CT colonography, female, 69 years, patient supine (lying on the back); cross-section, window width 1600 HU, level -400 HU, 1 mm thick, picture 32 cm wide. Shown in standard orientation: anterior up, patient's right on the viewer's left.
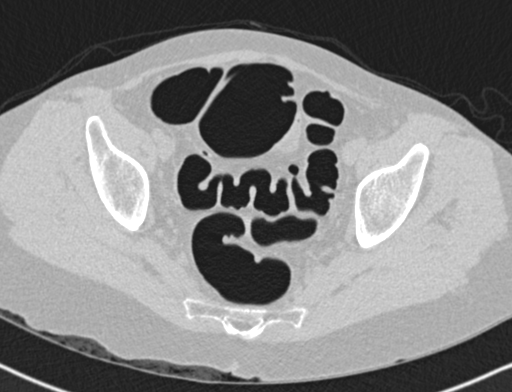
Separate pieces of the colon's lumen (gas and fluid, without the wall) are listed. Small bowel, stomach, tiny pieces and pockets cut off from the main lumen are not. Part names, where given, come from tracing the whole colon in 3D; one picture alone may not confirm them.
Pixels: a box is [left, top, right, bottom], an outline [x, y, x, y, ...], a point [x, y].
Height: about 10 cm below the iliac crests. The open lumen of the colon shows in 8 places.
1. Upper cecum or lowest ascending colon, on the patient's right: [152, 68, 222, 123]; 2.9 cm wide; gas-filled, no fluid.
2. Sigmoid colon, near the midline: outline [192, 155, 200, 157, 210, 166, 207, 175, 197, 183, 200, 191, 205, 191, 215, 177, 230, 176, 232, 184, 237, 187, 245, 173, 264, 170, 270, 177, 268, 191, 271, 194, 276, 191, 280, 180, 285, 182, 287, 208, 269, 214, 255, 207, 257, 188, 254, 184, 248, 187, 245, 205, 238, 208, 231, 204, 226, 206, 221, 202, 221, 178, 216, 185, 213, 205, 206, 208, 186, 207, 179, 193, 178, 176, 186, 158]; 1.6 cm wide; filled with gas.
3. Upper rectum or lowest sigmoid colon, near the midline: outline [219, 213, 233, 215, 243, 225, 243, 232, 237, 236, 223, 234, 223, 245, 237, 246, 250, 253, 256, 264, 268, 259, 280, 261, 288, 268, 288, 284, 278, 297, 265, 303, 230, 300, 204, 277, 193, 253, 193, 234, 203, 219]; 3.0 cm wide; gas only.
4. Cecum, near the midline: [200, 64, 295, 156]; 4.6 cm wide; gas-filled, no fluid.
5. Sigmoid colon, near the midline: [252, 216, 315, 244]; 1.5 cm wide; filled with gas.
6. Sigmoid colon, on the patient's left: outline [320, 150, 329, 150, 334, 154, 336, 161, 333, 164, 337, 171, 334, 188, 327, 184, 322, 184, 319, 187, 322, 192, 333, 195, 327, 199, 328, 208, 323, 214, 311, 208, 299, 208, 292, 188, 294, 179, 302, 193, 308, 198, 311, 196, 312, 191, 307, 178, 308, 159, 312, 153]; 1.7 cm wide; gas only.
7. Sigmoid colon, on the patient's left: [303, 92, 343, 124]; 1.6 cm wide; gas-filled, no fluid.
8. Sigmoid colon, on the patient's left: [307, 124, 333, 144]; 1.1 cm wide; gas only.